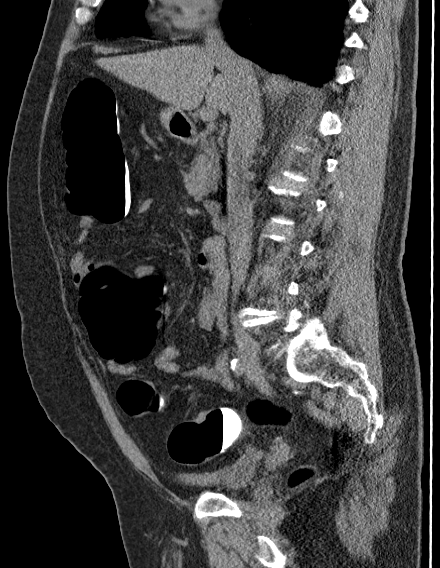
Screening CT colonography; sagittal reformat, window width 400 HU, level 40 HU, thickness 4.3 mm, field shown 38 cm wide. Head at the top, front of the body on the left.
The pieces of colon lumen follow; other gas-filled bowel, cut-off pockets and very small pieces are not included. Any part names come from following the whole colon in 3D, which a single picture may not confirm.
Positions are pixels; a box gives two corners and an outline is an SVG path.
Position: supine (lying on the back), as the fluid layers on the back side.
The plane lies 3 cm right of the midline. 6 separate pieces of colon lumen.
1. Colon: x1=63 y1=87 x2=129 y2=222; 5.0 cm wide; under 5% fluid, contrast-tagged, about 1080 HU, up to 5 mm deep, fluid at x1=124 y1=172 x2=129 y2=210.
2. Colon: x1=79 y1=271 x2=160 y2=360; 5.3 cm wide; gas only.
3. Colon: x1=118 y1=385 x2=148 y2=412; 2.2 cm wide; gas only.
4. Colon: outline M222 409L234 412L240 420V430L228 446L217 452L208 451L193 462L179 461L171 455L169 440L175 428L189 423L203 425L210 413Z; 3.2 cm wide; about 25% fluid, contrast-tagged, about 970 HU, up to 19 mm deep, fluid at x1=219 y1=409 x2=240 y2=450.
5. Colon: outline M261 403L268 406L273 414L269 415L267 418L263 420L256 417L253 410Z; 1.2 cm wide; gas-filled, no fluid.
6. Rectum: x1=292 y1=471 x2=306 y2=481; 0.6 cm wide; no fluid.